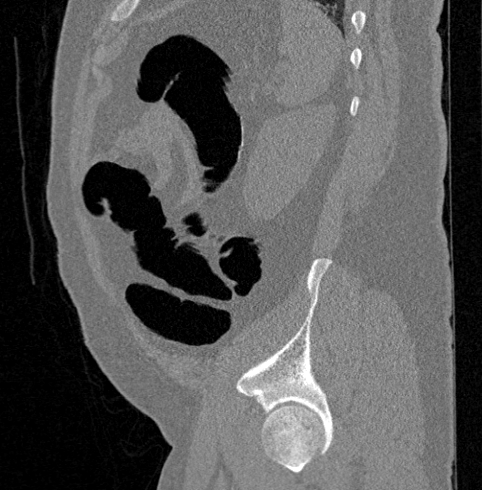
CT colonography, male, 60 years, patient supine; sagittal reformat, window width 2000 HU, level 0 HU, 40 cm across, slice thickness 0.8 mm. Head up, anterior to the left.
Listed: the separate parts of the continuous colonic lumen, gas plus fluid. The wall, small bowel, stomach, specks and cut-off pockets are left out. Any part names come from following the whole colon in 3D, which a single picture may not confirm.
Boxes give (left top right bottom), outlines (x y x y ...) and points (x y), in pixels.
The plane lies 9 cm left of the midline. The open lumen of the colon shows in 5 places.
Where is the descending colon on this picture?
Descending colon running into the splenic flexure, outline (177 35 201 43 227 66 227 76 220 77 224 83 221 86 239 118 242 145 237 146 240 151 236 152 234 164 219 182 205 177 205 172 214 167 202 163 193 131 164 99 181 73 177 72 165 84 161 96 153 102 141 99 137 92 141 65 148 53), 4.3 cm wide, gas, with bright residue at its wall; outline (193 214 196 215 197 218 200 220 200 225 202 226 201 227 204 231 201 235 196 235 191 232 188 228 192 225 184 221 186 218), 0.9 cm wide, no fluid.
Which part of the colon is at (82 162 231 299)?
Sigmoid colon, 3.4 cm wide, filled with gas.
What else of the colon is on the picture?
Sigmoid colon, outline (132 284 166 292 177 297 181 303 189 300 198 306 227 312 228 329 209 343 189 344 165 337 144 324 134 313 126 298 126 291), 3.3 cm wide, no fluid.
Junction of the sigmoid and descending colon, outline (239 237 252 239 247 243 257 247 254 249 260 261 258 266 260 276 244 295 235 291 234 288 239 284 238 282 230 278 222 270 219 262 221 258 226 258 234 248 231 246 220 252 222 246 230 239), 2.8 cm wide, gas-filled, no fluid.